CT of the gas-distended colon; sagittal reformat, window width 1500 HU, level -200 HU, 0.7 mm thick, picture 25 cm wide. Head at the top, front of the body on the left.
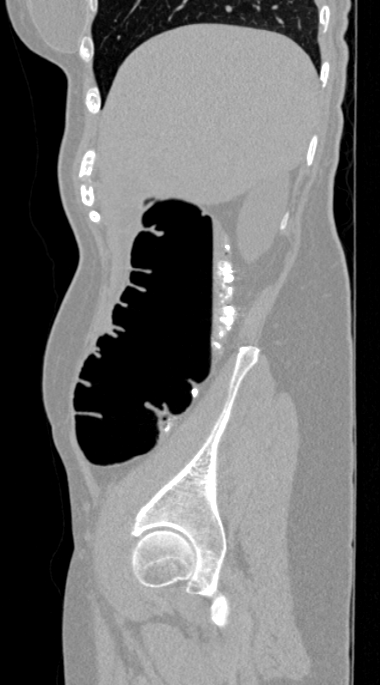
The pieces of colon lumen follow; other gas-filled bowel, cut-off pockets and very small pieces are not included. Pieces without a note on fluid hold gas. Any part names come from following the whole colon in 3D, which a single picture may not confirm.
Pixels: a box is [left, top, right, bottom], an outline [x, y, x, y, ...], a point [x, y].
Patient supine: fluid settles along the back wall.
The plane lies 8 cm right of the midline. One piece of colon lumen.
Stretch from the ascending colon to the cecum at outline [167, 200, 186, 202, 221, 223, 230, 238, 236, 315, 220, 340, 223, 353, 209, 354, 204, 379, 185, 380, 191, 398, 183, 411, 173, 413, 165, 401, 162, 409, 143, 402, 156, 418, 153, 446, 122, 461, 95, 464, 78, 442, 76, 416, 103, 416, 76, 410, 75, 389, 77, 383, 92, 386, 79, 376, 91, 354, 102, 356, 98, 339, 117, 338, 114, 329, 126, 331, 112, 316, 116, 304, 128, 306, 120, 298, 126, 287, 147, 291, 130, 275, 152, 269, 132, 266, 131, 253, 140, 232, 164, 235, 155, 223, 145, 227, 143, 216]: 6.1 cm wide, fluid fills about 10%, contrast-tagged, about 220 HU, up to 18 mm deep, fluid at [210, 219, 236, 355].